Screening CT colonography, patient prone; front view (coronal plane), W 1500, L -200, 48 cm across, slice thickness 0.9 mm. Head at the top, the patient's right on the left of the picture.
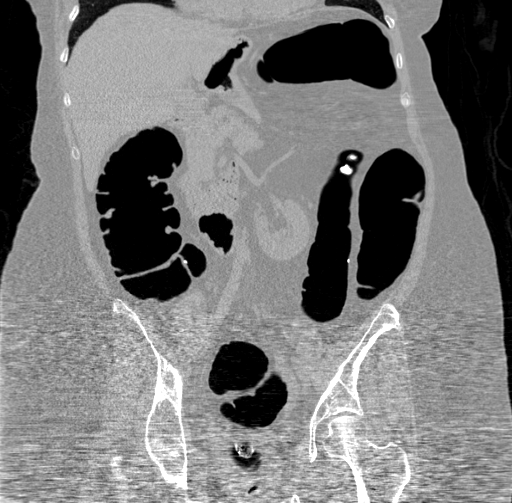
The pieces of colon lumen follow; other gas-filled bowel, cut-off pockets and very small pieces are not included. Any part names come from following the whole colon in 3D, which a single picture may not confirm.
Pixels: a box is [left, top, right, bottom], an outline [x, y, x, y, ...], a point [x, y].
Colon lumen: 8 pieces.
| Part | Side | Place | Width | Content |
| --- | --- | --- | --- | --- |
| colonic loop | on the patient's right | [96, 127, 181, 276] | 5.4 cm | gas only |
| colonic loop | on the patient's right | outline [177, 258, 190, 280, 185, 290, 176, 295, 166, 299, 158, 297, 142, 298, 131, 293, 121, 283, 121, 280, 124, 279, 141, 277, 165, 269] | 2.7 cm | gas only |
| colonic loop | near the midline | [209, 341, 267, 394] | 4.4 cm | gas-filled, no fluid |
| colonic loop | near the midline | outline [272, 376, 278, 377, 284, 383, 286, 398, 270, 423, 267, 425, 257, 425, 258, 423, 242, 425, 242, 422, 233, 421, 222, 412, 221, 408, 225, 403, 235, 408, 234, 400, 242, 396, 254, 396, 256, 390, 266, 384, 265, 382] | 2.8 cm | gas-filled, no fluid |
| rectum | near the midline | [235, 457, 255, 466] | 0.5 cm | gas-filled, no fluid |
| colonic loop | on the patient's left | [258, 19, 395, 88] | 5.4 cm | gas only |
| colonic loop | on the patient's left | outline [347, 150, 359, 152, 361, 158, 354, 171, 346, 162, 338, 169, 341, 174, 350, 175, 351, 192, 346, 225, 350, 247, 345, 298, 338, 315, 317, 321, 302, 305, 302, 291, 306, 290, 303, 283, 310, 275, 307, 263, 316, 240, 321, 194, 340, 162, 341, 153] | 3.8 cm | gas-filled; some tagged residue lies along the wall |
| colonic loop | on the patient's left | [357, 149, 424, 298] | 4.9 cm | no fluid |